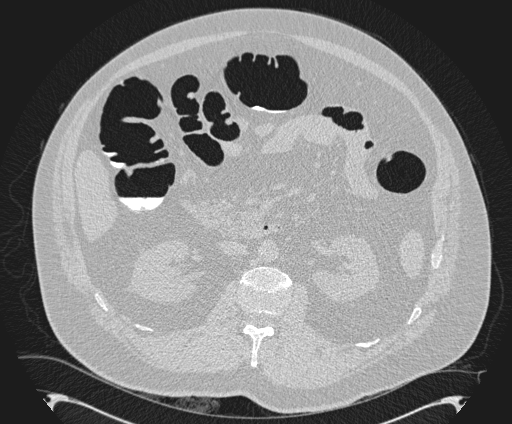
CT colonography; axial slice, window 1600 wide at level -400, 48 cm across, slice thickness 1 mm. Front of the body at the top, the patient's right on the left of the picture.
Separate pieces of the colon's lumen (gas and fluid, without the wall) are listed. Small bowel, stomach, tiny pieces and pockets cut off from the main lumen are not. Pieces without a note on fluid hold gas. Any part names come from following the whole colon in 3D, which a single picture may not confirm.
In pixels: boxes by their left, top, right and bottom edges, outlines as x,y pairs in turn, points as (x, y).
The fluid lies against the posterior wall of the bowel, so the patient is supine.
The slice lies about 10 cm above the iliac crests. The open lumen of the colon shows in 4 places.
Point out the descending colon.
On the patient's left, (l=377, t=151, r=424, b=192), 3.5 cm wide.
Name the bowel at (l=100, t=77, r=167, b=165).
Transverse colon running into the hepatic flexure, 3.4 cm wide, gas-filled; some tagged residue lies along the wall.
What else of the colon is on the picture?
Hepatic flexure running into the ascending colon, on the patient's right, (l=115, t=163, r=174, b=209), 3.7 cm wide, fluid fills about 25%, tagged (610 HU), up to 13 mm deep, fluid at (l=119, t=196, r=163, b=209).
Transverse colon, across the midline, (l=225, t=53, r=306, b=109), 3.9 cm wide, gas, with bright residue at its wall.